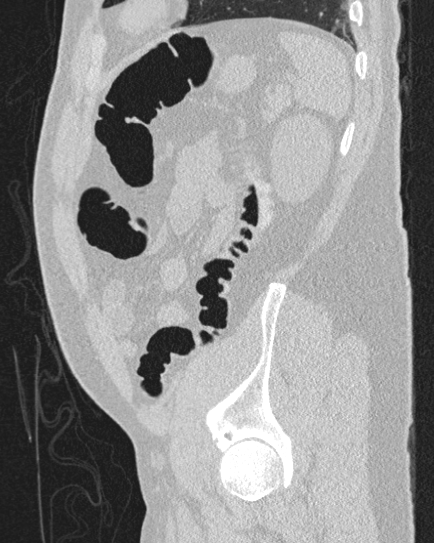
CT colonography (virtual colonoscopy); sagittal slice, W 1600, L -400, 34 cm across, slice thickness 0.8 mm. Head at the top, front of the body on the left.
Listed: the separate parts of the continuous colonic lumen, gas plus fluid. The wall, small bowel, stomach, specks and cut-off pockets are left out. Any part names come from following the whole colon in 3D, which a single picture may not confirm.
In pixels: boxes by their left, top, right and bottom edges, outlines as x,y pairs in turn, points as (x, y).
Position: supine (face up), as the fluid layers on the posterior side.
The plane lies 10 cm left of the midline. The open lumen of the colon shows in 6 places.
| Part | Place | Width | Content |
| --- | --- | --- | --- |
| transverse colon | outline (90,189,103,191,108,199,102,203,113,203,109,208,111,210,119,206,127,212,127,223,145,237,141,252,122,258,89,243,87,234,81,231,78,214,81,198) | 3.1 cm | gas only |
| left colic (splenic) flexure running into the transverse colon | outline (182,33,204,40,211,64,198,85,190,77,186,79,189,90,180,100,166,106,160,99,160,108,154,109,156,114,148,123,134,115,124,117,125,123,141,124,147,129,153,156,150,180,131,185,120,175,106,145,96,135,96,123,103,119,100,106,104,103,114,108,106,99,112,84,159,44,166,43,178,57,170,38) | 3.8 cm | gas only |
| sigmoid colon near the descending colon | outline (170,327,190,331,194,344,186,353,171,350,169,352,169,362,162,364,164,368,159,373,158,380,161,390,153,395,142,385,145,378,137,371,141,365,141,358,149,352,147,346,151,337,159,330) | 1.9 cm | filled with gas |
| descending colon near the sigmoid colon | (l=196, t=259, r=233, b=328) | 2.0 cm | 10% of it is fluid, not tagged, about 40 HU, up to 10 mm deep, fluid at (l=217, t=279, r=229, b=297) |
| junction of the sigmoid and descending colon | (l=200, t=331, r=211, b=342) | 0.6 cm | no fluid |
| descending colon | outline (251,186,253,187,255,198,257,200,260,200,266,211,268,212,269,219,264,226,259,228,251,228,249,232,251,235,250,238,248,238,241,233,242,229,245,232,247,230,246,225,253,224,241,218,242,214,247,209,244,206,244,202,245,199,252,193,252,191,250,190) | 1.7 cm | 40% of it is fluid, near 130 HU, fluid at (l=246, t=199, r=269, b=231) |